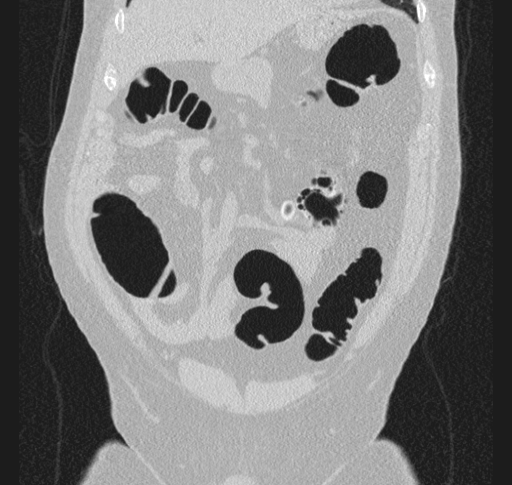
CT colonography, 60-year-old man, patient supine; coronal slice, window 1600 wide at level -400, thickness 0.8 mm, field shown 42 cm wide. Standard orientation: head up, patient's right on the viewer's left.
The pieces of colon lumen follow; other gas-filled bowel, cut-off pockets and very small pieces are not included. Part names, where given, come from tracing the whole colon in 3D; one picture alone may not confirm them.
Boxes give (left top right bottom), outlines (x y x y ...) and points (x y), in pixels.
14 separate pieces of colon lumen.
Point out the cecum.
On the patient's right, (91 194 167 297), 5.0 cm wide, no fluid; on the patient's right, (159 272 175 296), 0.8 cm wide, filled with gas.
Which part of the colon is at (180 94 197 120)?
Transverse colon near the right colic (hepatic) flexure, 0.8 cm wide, gas only.
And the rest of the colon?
Right colic (hepatic) flexure, on the patient's right, outline (152 67 158 69 169 80 169 85 164 108 161 104 154 116 146 112 144 114 145 121 141 122 130 109 126 99 133 82 135 81 143 88 150 86 151 83 145 76 146 70), 2.1 cm wide, gas-filled, no fluid.
Transverse colon running into the right colic (hepatic) flexure, on the patient's right, outline (176 81 184 82 186 85 186 92 178 102 176 108 173 111 171 111 170 102 174 83), 1.1 cm wide, gas only.
Transverse colon near the right colic (hepatic) flexure, on the patient's right, outline (200 101 205 102 208 105 210 111 204 126 201 128 194 128 189 126 187 123), 1.3 cm wide, gas-filled, no fluid.
Sigmoid colon, near the midline, (234 250 303 347), 2.7 cm wide, filled with gas.
Transverse colon, on the patient's left, (297 188 346 223), 2.1 cm wide, a trace of fluid.
Sigmoid colon, on the patient's left, outline (313 335 321 336 328 344 332 344 335 346 332 352 320 359 316 360 311 358 307 353 306 346), 1.7 cm wide, gas-filled, no fluid.
Sigmoid colon, on the patient's left, outline (367 248 374 249 380 258 380 279 377 277 374 280 376 288 372 297 362 302 355 296 352 298 356 313 352 317 345 317 350 327 344 330 345 339 338 339 337 344 331 340 336 337 330 330 321 331 313 326 313 311 320 306 318 301 326 289 338 276 346 276 350 264 356 263), 2.7 cm wide, gas-filled, no fluid.
Transverse colon, on the patient's left, (318 178 329 186), 0.6 cm wide, gas only.
Splenic flexure, on the patient's left, (326 24 399 87), 4.0 cm wide, gas-filled, no fluid.
Transverse colon near the splenic flexure, on the patient's left, outline (329 80 334 81 340 86 352 90 357 95 358 99 351 104 347 105 337 104 332 100 327 91 327 83), 1.5 cm wide, no fluid.
Descending colon, on the patient's left, (357 172 386 207), 2.3 cm wide, no fluid.